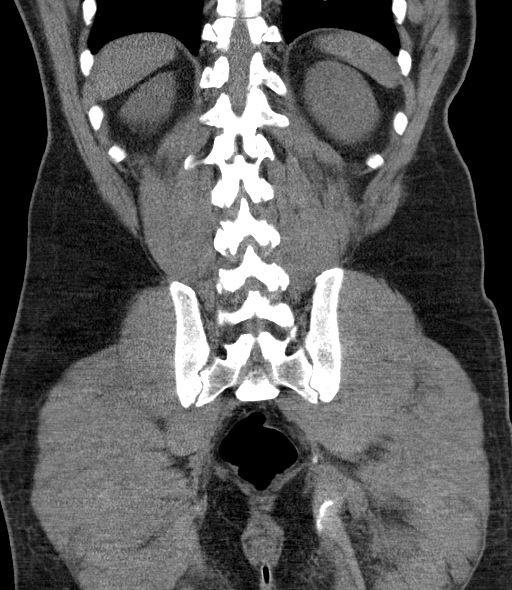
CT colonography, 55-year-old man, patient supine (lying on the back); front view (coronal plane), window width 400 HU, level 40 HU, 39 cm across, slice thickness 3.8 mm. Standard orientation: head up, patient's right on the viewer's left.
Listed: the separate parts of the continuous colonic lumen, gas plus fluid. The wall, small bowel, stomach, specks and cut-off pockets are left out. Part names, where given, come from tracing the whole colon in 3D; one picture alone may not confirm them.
Boxes give (left top right bottom), outlines (x y x y ...) and points (x y), in pixels.
One piece of colon lumen.
1. Rectum, near the midline: outline (253 415 261 415 261 427 282 435 294 452 293 460 275 471 263 486 243 476 240 473 241 466 221 454 222 445 235 427); 3.7 cm wide; filled with gas.